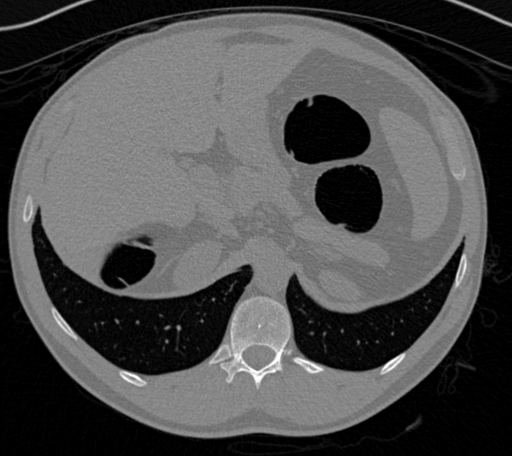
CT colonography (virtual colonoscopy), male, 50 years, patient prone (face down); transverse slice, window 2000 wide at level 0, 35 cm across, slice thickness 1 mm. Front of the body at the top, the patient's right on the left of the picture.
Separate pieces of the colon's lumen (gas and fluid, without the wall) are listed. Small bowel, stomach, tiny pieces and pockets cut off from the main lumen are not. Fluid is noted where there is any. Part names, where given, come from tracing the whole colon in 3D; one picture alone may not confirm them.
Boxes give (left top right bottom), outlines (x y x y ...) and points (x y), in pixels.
Height: about 14 cm above the iliac crests. Colon lumen: 3 pieces.
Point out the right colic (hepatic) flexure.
On the patient's right, (102 245 154 287), 2.3 cm wide.
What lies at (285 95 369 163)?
Transverse colon near the splenic flexure, 4.0 cm wide.
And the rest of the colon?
Descending colon near the splenic flexure, on the patient's left, (316 165 381 231), 3.9 cm wide.